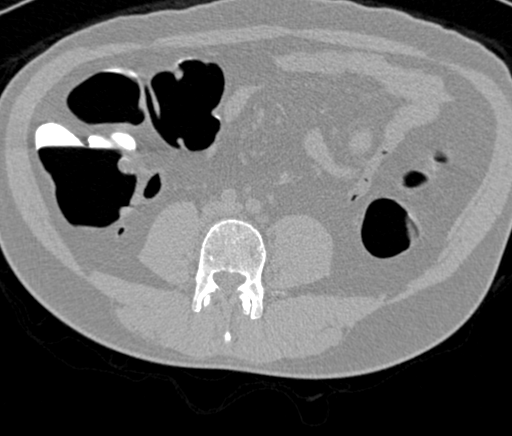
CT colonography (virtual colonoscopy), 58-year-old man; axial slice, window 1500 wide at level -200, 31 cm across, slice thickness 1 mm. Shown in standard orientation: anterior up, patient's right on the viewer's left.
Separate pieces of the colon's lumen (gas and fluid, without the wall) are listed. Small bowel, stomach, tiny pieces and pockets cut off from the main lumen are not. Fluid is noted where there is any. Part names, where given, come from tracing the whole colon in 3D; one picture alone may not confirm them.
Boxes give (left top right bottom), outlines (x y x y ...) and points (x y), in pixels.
Position: prone, as the fluid layers on the front side.
Level: about 1 cm above the iliac crests. 5 separate pieces of colon lumen.
Loop of colon, on the patient's right, at (37 123 135 226): 4.1 cm wide, fluid fills about 20%, contrast-tagged, about 1020 HU, up to 17 mm deep, fluid at (37 123 128 150). Loop of colon, on the patient's right, at (68 68 143 124): 3.1 cm wide, 5% of it is fluid, tagged bright, near 340 HU, up to 7 mm deep, fluid at (105 68 135 78). Loop of colon, on the patient's right, at (145 61 223 150): 3.1 cm wide. Loop of colon, on the patient's left, at (362 199 408 257): 2.7 cm wide. Loop of colon, on the patient's left, at (405 172 424 186): 0.8 cm wide.